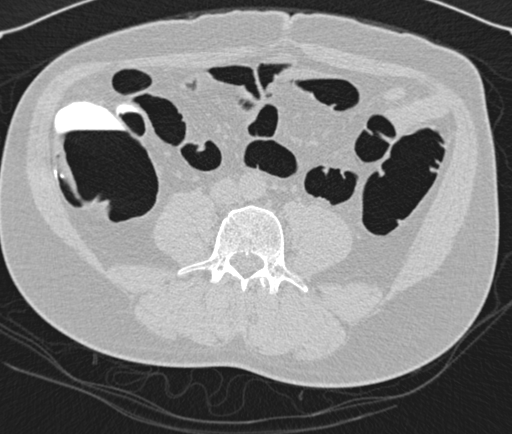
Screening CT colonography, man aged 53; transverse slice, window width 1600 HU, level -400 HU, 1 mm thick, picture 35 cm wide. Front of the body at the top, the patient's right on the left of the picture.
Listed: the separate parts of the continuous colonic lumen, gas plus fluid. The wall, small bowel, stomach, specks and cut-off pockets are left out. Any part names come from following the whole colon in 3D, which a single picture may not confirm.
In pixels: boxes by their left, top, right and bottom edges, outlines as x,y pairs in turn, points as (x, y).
Position: prone (face down), as the fluid layers on the anterior side.
Height: about 2 cm above the iliac crests. The open lumen of the colon shows in 3 places.
Cecum, on the patient's right, at outline (81,101,112,112,118,107,123,131,145,150,157,190,153,204,142,214,112,220,110,199,101,199,100,193,84,199,78,191,64,148,66,133,58,131,58,113): 4.7 cm wide, about 20% fluid, tagged bright, near 690 HU, up to 23 mm deep, fluid at (l=58, t=101, r=123, b=134). Cecum, on the patient's right, at (l=59, t=178, r=80, b=205): 0.5 cm wide, gas-filled, no fluid. Descending colon, on the patient's left, at outline (424,129,437,133,442,141,437,142,443,149,441,160,434,159,437,167,428,166,435,177,409,213,395,219,397,224,392,229,384,234,374,233,363,221,363,194,368,179,376,172,380,178,385,175,382,165,402,137): 3.1 cm wide, no fluid.